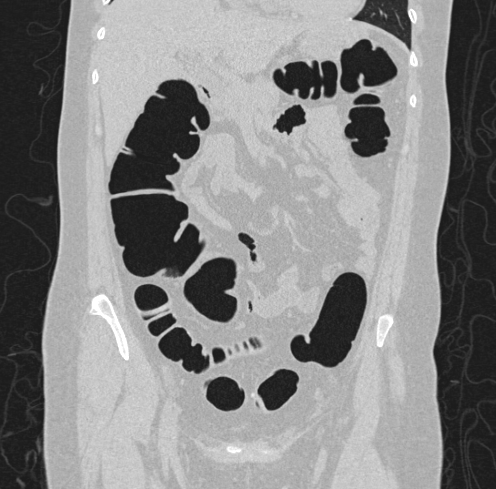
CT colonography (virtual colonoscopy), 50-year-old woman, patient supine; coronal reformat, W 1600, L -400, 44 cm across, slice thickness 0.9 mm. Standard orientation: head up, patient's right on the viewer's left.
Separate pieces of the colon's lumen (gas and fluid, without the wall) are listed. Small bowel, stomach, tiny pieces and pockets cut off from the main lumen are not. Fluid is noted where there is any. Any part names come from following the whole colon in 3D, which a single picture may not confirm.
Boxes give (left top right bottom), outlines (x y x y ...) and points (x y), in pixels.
Colon lumen: 14 pieces.
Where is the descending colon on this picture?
On the patient's left, (345 107 389 156), 2.9 cm wide; on the patient's left, (354 94 378 104), 0.8 cm wide.
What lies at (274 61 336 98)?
Splenic flexure running into the transverse colon, 2.2 cm wide.
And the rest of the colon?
Right colic (hepatic) flexure running into the ascending colon, on the patient's right, outline (171 80 188 83 207 111 208 125 203 129 194 115 189 119 196 130 189 130 188 134 197 135 197 149 186 158 172 153 178 168 164 175 171 189 141 187 111 193 109 183 118 155 134 154 126 141 135 122 150 97 166 97 157 91), 4.5 cm wide.
Ascending colon near the cecum, on the patient's right, (111 194 202 276), 5.2 cm wide.
Sigmoid colon, on the patient's right, (135 284 167 310), 2.2 cm wide.
Sigmoid colon, on the patient's right, outline (168 314 171 314 171 316 175 320 174 322 157 335 153 334 149 330 149 324 152 321 156 321), 1.2 cm wide.
Sigmoid colon, on the patient's right, outline (175 328 182 328 190 338 190 345 193 347 199 344 201 346 201 355 205 359 208 356 208 364 201 371 187 370 183 366 183 360 181 358 175 361 167 357 160 349 159 342 161 339), 2.5 cm wide.
Cecum, on the patient's right, (184 258 236 320), 3.2 cm wide.
Sigmoid colon, on the patient's right, (207 377 243 410), 2.6 cm wide.
Sigmoid colon, on the patient's right, (213 349 224 361), 0.9 cm wide.
Sigmoid colon, near the midline, (258 370 297 409), 2.5 cm wide.
Sigmoid colon near the descending colon, on the patient's left, outline (349 272 358 275 365 288 365 304 350 348 342 360 332 366 318 361 298 360 291 350 291 342 300 335 307 344 311 342 310 332 319 319 329 290 339 276), 3.6 cm wide.
Splenic flexure, on the patient's left, (341 40 396 91), 2.7 cm wide.